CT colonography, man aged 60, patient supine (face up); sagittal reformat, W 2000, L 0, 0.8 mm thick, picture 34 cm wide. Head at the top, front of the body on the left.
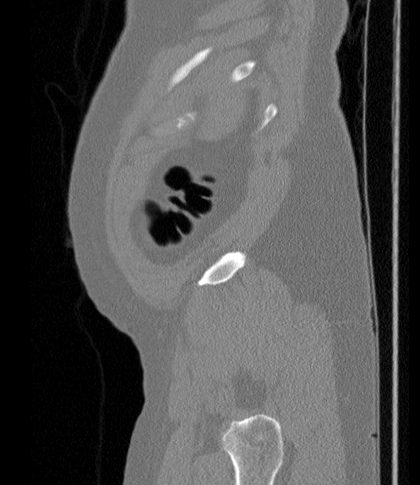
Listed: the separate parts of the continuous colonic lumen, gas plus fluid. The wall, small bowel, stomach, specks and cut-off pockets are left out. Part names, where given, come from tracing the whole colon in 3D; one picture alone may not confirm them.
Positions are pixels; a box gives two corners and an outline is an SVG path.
The plane lies 14 cm right of the midline. Colon lumen: 2 pieces.
1. Cecum near the ascending colon: x1=150 y1=209 x2=189 y2=243; 1.9 cm wide; filled with gas.
2. Ascending colon near the cecum: outline M175 167L181 168L187 173L190 183L202 186L210 191V194L208 195H199L202 199L209 201L210 205L207 210L202 212L196 211L195 216L171 200V198L175 197L184 205L187 204L185 190L182 187L176 189L169 185L165 178L171 169Z; 1.7 cm wide; filled with gas.